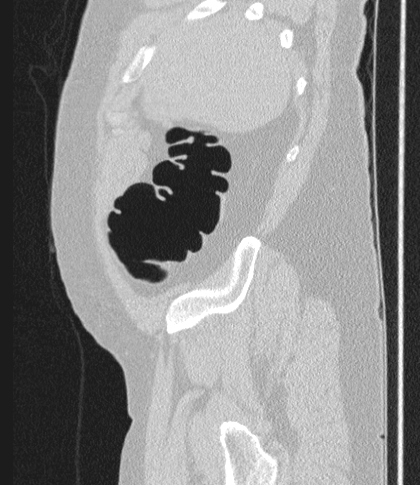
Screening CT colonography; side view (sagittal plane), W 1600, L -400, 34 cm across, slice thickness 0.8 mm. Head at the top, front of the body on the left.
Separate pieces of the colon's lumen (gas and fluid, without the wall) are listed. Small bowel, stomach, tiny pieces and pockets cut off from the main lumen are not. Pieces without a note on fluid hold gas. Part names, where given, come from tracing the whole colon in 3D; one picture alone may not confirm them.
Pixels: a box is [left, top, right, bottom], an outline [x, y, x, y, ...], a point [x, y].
Position: supine, as the fluid layers on the back side.
The plane lies 12 cm right of the midline. The open lumen of the colon shows in one place.
1. Stretch from the ascending colon to the cecum: outline [174, 128, 214, 137, 204, 144, 228, 152, 228, 170, 210, 170, 227, 182, 224, 191, 214, 193, 227, 198, 223, 218, 208, 233, 198, 230, 196, 251, 187, 249, 180, 261, 141, 261, 164, 273, 153, 281, 135, 277, 121, 261, 108, 220, 111, 212, 122, 213, 115, 201, 136, 183, 151, 185, 164, 202, 161, 189, 173, 194, 168, 185, 153, 181, 153, 171, 164, 161, 183, 170, 176, 160, 188, 155, 170, 155, 169, 148, 195, 140, 193, 135, 166, 140]; 5.0 cm wide; under 5% fluid, untagged (40 HU), up to 8 mm deep, fluid at [218, 195, 227, 219].